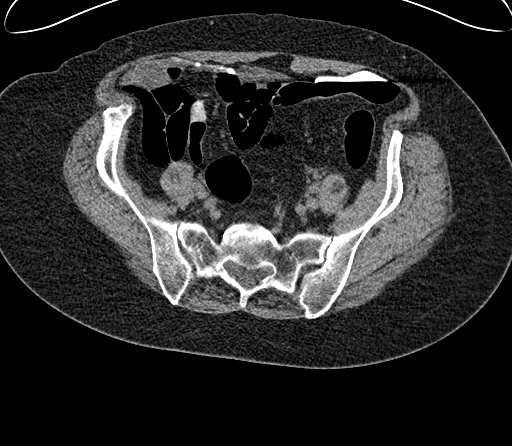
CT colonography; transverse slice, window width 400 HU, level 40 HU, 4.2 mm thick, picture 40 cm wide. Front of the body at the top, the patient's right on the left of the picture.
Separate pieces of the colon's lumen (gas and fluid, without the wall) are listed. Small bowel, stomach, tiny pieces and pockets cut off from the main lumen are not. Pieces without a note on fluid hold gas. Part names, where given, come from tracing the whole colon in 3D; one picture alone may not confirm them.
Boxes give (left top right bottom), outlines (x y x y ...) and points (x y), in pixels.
The fluid lies against the front wall of the bowel, so the patient is prone.
Height: about 6 cm below the iliac crests. 4 separate pieces of colon lumen.
1. Loop of colon, near the midline: (206 157 248 198); 2.8 cm wide.
2. Loop of colon, on the patient's left: (280 84 313 101); 1.3 cm wide.
3. Loop of colon, on the patient's left: outline (358 72 369 72 385 79 387 83 398 89 397 92 388 100 373 101 350 89 321 94 316 88 316 79 318 78 343 78); 1.9 cm wide; fluid fills about 35%, tagged bright, near 790 HU, up to 10 mm deep, fluid at (316 72 386 84).
4. Loop of colon, on the patient's left: (346 112 372 163); 1.9 cm wide.